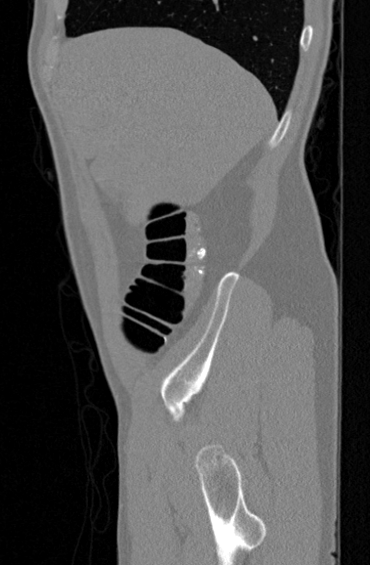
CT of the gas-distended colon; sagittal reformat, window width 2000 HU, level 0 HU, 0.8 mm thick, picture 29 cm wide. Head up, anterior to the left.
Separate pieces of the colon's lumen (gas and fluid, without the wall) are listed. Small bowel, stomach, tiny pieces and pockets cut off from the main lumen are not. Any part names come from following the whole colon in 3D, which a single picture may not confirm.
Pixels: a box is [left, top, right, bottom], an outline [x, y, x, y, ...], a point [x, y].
Position: supine, as the fluid layers on the back side.
The plane lies 11 cm right of the midline. 4 separate pieces of colon lumen.
| Part | Place | Width | Content |
| --- | --- | --- | --- |
| cecum | outline [124, 318, 127, 318, 141, 325, 145, 329, 161, 337, 163, 339, 163, 343, 154, 351, 147, 351, 136, 346, 126, 336, 123, 327] | 1.5 cm | filled with gas |
| cecum near the ascending colon | outline [124, 307, 127, 307, 159, 322, 169, 329, 170, 332, 165, 334, 158, 329, 152, 327, 150, 324, 126, 313, 124, 311] | 0.6 cm | filled with gas |
| ascending colon near the cecum | outline [183, 212, 200, 220, 197, 235, 205, 244, 206, 254, 201, 263, 206, 267, 195, 305, 183, 307, 180, 320, 171, 322, 125, 299, 132, 292, 130, 287, 138, 285, 137, 278, 181, 295, 181, 290, 142, 274, 142, 269, 148, 264, 162, 263, 161, 259, 147, 256, 149, 244, 181, 239, 179, 234, 148, 239, 146, 227] | 3.2 cm | fluid fills about 30%, up to 27 mm deep, fluid at [172, 214, 206, 308] |
| ascending colon | [149, 204, 177, 218] | 0.9 cm | gas only |